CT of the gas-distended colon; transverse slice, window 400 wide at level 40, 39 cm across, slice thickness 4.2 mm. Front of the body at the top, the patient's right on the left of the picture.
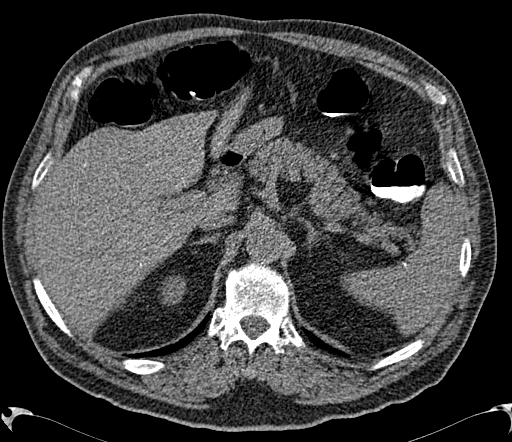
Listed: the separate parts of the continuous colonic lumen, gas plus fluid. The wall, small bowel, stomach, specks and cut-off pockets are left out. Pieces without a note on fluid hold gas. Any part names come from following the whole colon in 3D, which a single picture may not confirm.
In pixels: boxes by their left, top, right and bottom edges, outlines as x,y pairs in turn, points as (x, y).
Position: supine, as the fluid layers on the posterior side.
Level: about 12 cm above the top of the iliac crests. 5 separate pieces of colon lumen.
1. Transverse colon, on the patient's right: (l=90, t=80, r=150, b=123); 2.7 cm wide.
2. Transverse colon, on the patient's right: (l=159, t=43, r=240, b=97); 3.3 cm wide.
3. Transverse colon, on the patient's left: (l=318, t=80, r=362, b=115); 2.4 cm wide; 5% of it is fluid, tagged bright, near 1080 HU, up to 4 mm deep, fluid at (l=325, t=111, r=337, b=115).
4. Splenic flexure, on the patient's left: outline (370,134,376,134,377,136,375,140,372,142,374,143,372,146,367,147,365,149,365,154,359,156,362,152,360,150,361,149,352,144); 0.9 cm wide.
5. Descending colon running into the splenic flexure, on the patient's left: (l=372, t=155, r=423, b=201); 2.0 cm wide; about 40% fluid, contrast-tagged, about 760 HU, up to 14 mm deep, fluid at (l=372, t=183, r=423, b=201).